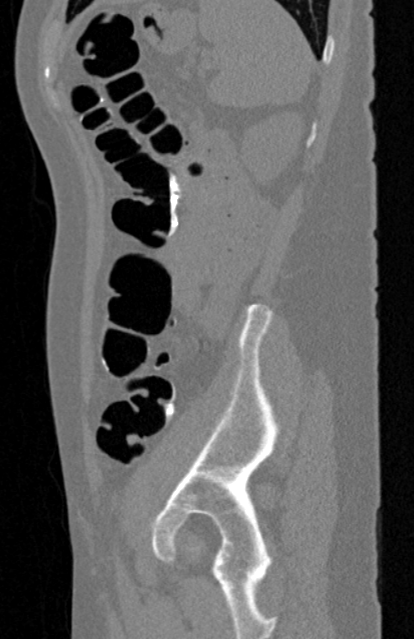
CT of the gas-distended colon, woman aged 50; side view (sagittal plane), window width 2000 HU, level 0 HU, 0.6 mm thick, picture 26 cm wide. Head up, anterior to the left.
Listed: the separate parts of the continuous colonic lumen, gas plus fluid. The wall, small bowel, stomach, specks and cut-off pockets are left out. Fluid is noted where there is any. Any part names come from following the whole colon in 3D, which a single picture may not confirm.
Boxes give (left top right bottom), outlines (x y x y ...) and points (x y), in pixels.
Position: supine (lying on the back), as the fluid layers on the posterior side.
The plane lies 9 cm left of the midline. 10 separate pieces of colon lumen.
1. Transverse colon near the left colic (splenic) flexure: (72 85 98 111); 1.4 cm wide.
2. Left colic (splenic) flexure: (77 14 138 77); 2.4 cm wide.
3. Transverse colon: (83 108 108 128); 0.9 cm wide.
4. Transverse colon: outline (114 129 125 130 139 145 136 152 146 154 165 168 179 187 174 209 177 226 171 238 165 230 151 232 163 240 159 246 144 243 119 229 113 221 112 210 119 200 130 199 146 207 155 201 142 194 141 186 132 186 115 169 127 157 110 162 105 157 107 151 97 146 97 136); 2.0 cm wide; about 10% fluid, tagged bright, near 960 HU, up to 9 mm deep, fluid at (167 173 180 238).
5. Sigmoid colon: outline (151 376 163 379 170 385 170 397 160 396 155 400 161 407 163 424 148 435 140 436 133 431 127 433 124 439 126 444 130 448 138 444 142 451 123 462 100 447 97 431 100 427 108 431 112 429 111 423 102 417 113 403 127 402 133 412 140 411 131 398 135 395 147 398 150 392 147 387 130 389 129 385 132 381); 1.6 cm wide; gas, with bright residue at its wall.
6. Sigmoid colon: (103 329 145 375); 2.4 cm wide.
7. Descending colon near the left colic (splenic) flexure: outline (131 73 136 73 139 75 142 82 142 86 138 90 129 93 121 100 114 101 109 93 107 85); 1.2 cm wide.
8. Sigmoid colon: (109 255 170 333); 3.2 cm wide.
9. Descending colon: outline (142 93 149 94 152 99 153 105 151 110 157 108 164 116 161 123 149 130 147 133 142 132 137 127 139 122 146 118 147 114 141 118 128 121 120 111 127 102 140 96); 1.3 cm wide.
10. Descending colon: (151 125 181 152); 1.5 cm wide.